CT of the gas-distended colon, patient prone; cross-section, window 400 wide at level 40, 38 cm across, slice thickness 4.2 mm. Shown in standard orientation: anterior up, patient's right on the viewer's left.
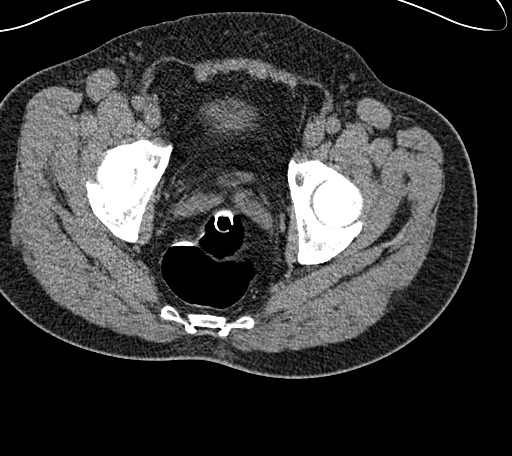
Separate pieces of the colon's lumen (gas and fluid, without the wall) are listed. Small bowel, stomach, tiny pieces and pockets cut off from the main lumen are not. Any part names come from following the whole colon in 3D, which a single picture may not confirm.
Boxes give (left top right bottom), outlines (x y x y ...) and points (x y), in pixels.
Height: about 13 cm below the top of the iliac crests. Colon lumen: 2 pieces.
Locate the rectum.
Rectum near the sigmoid colon, (163 247 247 306), 3.4 cm wide, gas-filled; some tagged residue lies along the wall; outline (212 219 213 228 220 235 229 234 230 232 235 232 236 230 239 230 239 240 236 245 222 252 209 250 204 246 202 240 208 230 209 224), 1.4 cm wide, gas, with bright residue at its wall.